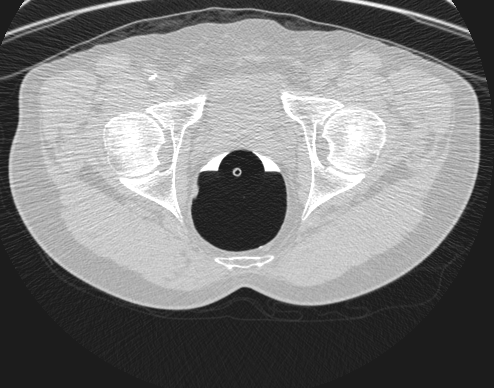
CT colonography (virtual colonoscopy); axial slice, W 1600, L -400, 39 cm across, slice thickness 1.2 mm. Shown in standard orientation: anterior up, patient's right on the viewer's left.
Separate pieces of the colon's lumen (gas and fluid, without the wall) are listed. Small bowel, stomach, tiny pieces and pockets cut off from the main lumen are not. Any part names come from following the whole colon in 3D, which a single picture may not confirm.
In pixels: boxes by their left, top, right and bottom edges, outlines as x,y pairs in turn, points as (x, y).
Position: prone, as the fluid layers on the front side.
Level: about 15 cm below the iliac crests. The open lumen of the colon shows in one place.
| Part | Side | Place | Width | Content |
| --- | --- | --- | --- | --- |
| colonic loop | near the midline | (l=192, t=150, r=285, b=250) | 6.9 cm | 5% of it is fluid, tagged (1020 HU), fluid at (l=201, t=155, r=223, b=172) and (l=261, t=157, r=279, b=173) |
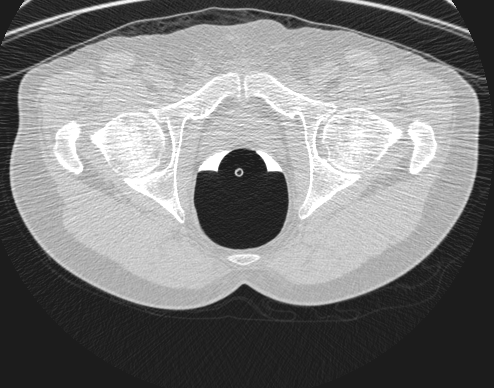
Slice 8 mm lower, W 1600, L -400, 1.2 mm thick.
Colon lumen: one piece.
| Part | Side | Place | Width | Content |
| --- | --- | --- | --- | --- |
| colonic loop | near the midline | (l=194, t=149, r=287, b=248) | 7.2 cm | 5% of it is fluid, tagged bright, near 1040 HU, up to 16 mm deep, fluid at (l=199, t=152, r=225, b=172) and (l=258, t=152, r=282, b=173) |
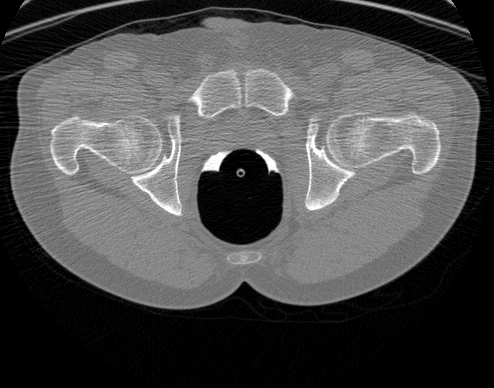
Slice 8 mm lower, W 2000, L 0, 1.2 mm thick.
One piece of colon lumen.
| Part | Side | Place | Width | Content |
| --- | --- | --- | --- | --- |
| colonic loop | near the midline | (l=198, t=150, r=282, b=243) | 6.5 cm | 5% of it is fluid, tagged (1030 HU), up to 17 mm deep, fluid at (l=202, t=152, r=226, b=173) and (l=261, t=153, r=279, b=173) |